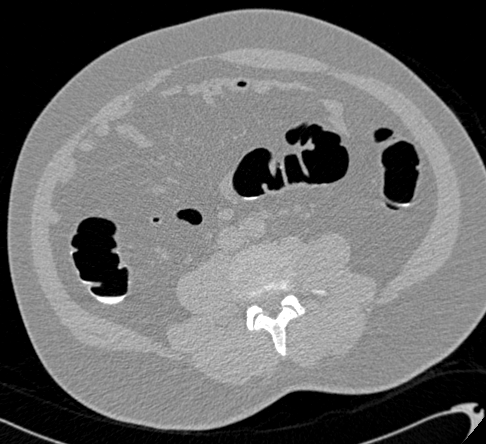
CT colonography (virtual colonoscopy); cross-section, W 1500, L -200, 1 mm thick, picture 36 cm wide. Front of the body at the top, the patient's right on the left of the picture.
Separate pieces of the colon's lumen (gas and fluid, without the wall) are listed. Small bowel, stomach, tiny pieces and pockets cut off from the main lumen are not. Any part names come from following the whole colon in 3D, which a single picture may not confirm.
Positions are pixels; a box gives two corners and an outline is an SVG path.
Position: supine, as the fluid layers on the posterior side.
Level: about 2 cm above the iliac crests. The open lumen of the colon shows in 5 places.
1. Cecum-ascending junction, on the patient's right: x1=72 y1=218 x2=126 y2=303; 2.7 cm wide; 5% of it is fluid, tagged (810 HU), up to 7 mm deep, fluid at x1=95 y1=294 x2=123 y2=303.
2. Sigmoid colon, near the midline: outline M260 148L267 150L269 153L267 162L269 173L274 178L278 168L283 184L277 189H270L266 182H262L260 187L263 193L249 196L241 195L234 186V174L243 158Z; 2.2 cm wide; gas-filled; some tagged residue lies along the wall.
3. Sigmoid colon, on the patient's left: x1=285 y1=125 x2=347 y2=183; 2.9 cm wide; gas-filled, no fluid.
4. Descending colon, on the patient's left: x1=375 y1=129 x2=391 y2=140; 0.8 cm wide; gas only.
5. Descending colon, on the patient's left: x1=382 y1=141 x2=418 y2=202; 2.4 cm wide; gas-filled, no fluid.
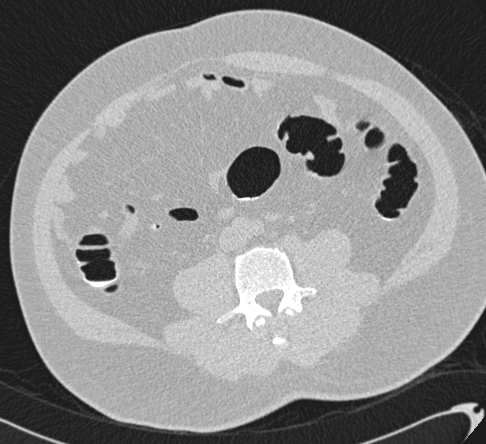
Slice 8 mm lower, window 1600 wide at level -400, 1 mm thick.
Colon lumen: 6 pieces.
1. Cecum-ascending junction, on the patient's right: x1=76 y1=249 x2=114 y2=279; 1.8 cm wide; gas, with bright residue at its wall.
2. Cecum-ascending junction, on the patient's right: x1=80 y1=235 x2=106 y2=244; 0.7 cm wide; filled with gas.
3. Sigmoid colon, near the midline: x1=227 y1=147 x2=279 y2=197; 3.2 cm wide; gas-filled; some tagged residue lies along the wall.
4. Sigmoid colon, on the patient's left: outline M300 116L322 120L335 129V132L328 134L325 139L328 143L338 138L341 142L337 151L343 154V162L336 173L321 175L310 169L307 161L314 160L313 152L309 149L303 154L300 151H290L286 147L289 139L287 130L281 138L279 137L281 124L288 117Z; 2.5 cm wide; filled with gas.
5. Descending colon, on the patient's left: x1=365 y1=129 x2=382 y2=146; 1.1 cm wide; filled with gas.
6. Descending colon, on the patient's left: outline M394 145L402 147L408 159L414 164L416 174L412 179L416 183V187L405 206L395 209L398 214L392 220H386L376 207V203L381 200V192L386 189L384 180L392 176L389 169L400 161L399 159L389 161L388 159L389 151Z; 2.1 cm wide; no fluid.
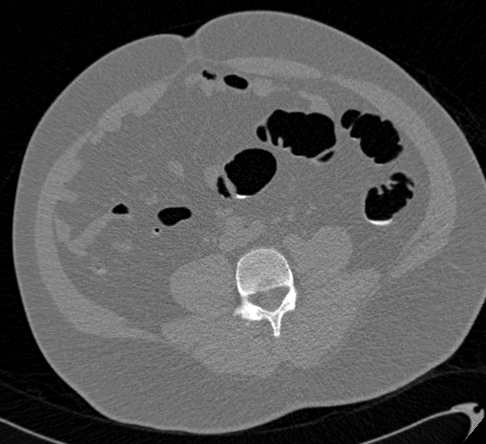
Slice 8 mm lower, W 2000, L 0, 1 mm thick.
6 separate pieces of colon lumen.
1. Sigmoid colon, on the patient's right: x1=218 y1=178 x2=229 y2=196; 0.5 cm wide; no fluid.
2. Sigmoid colon, near the midline: x1=225 y1=149 x2=275 y2=194; 2.9 cm wide; gas, with bright residue at its wall.
3. Sigmoid colon, near the midline: x1=257 y1=127 x2=266 y2=140; 0.6 cm wide; gas-filled, no fluid.
4. Sigmoid colon, on the patient's left: x1=267 y1=110 x2=335 y2=157; 3.0 cm wide; no fluid.
5. Descending colon near the sigmoid colon, on the patient's left: outline M349 110L359 112L358 118L368 114L377 116L381 122L388 121L397 134L396 144L401 149L396 155L385 162H376L374 156L367 155L361 147V137L351 135L354 123L352 122L348 127L342 124V117Z; 2.7 cm wide; gas only.
6. Descending colon, on the patient's left: outline M398 173L402 174L408 180L405 186L411 192V196H407L404 199L405 203L390 215V221L388 223L381 225L370 222L366 213V199L369 191L375 188L376 194L381 196L384 193L382 185L387 190H392L394 188L392 185L400 182L392 179V176Z; 2.0 cm wide; 10% of it is fluid, contrast-tagged, about 640 HU, up to 6 mm deep, fluid at x1=369 y1=218 x2=390 y2=225.